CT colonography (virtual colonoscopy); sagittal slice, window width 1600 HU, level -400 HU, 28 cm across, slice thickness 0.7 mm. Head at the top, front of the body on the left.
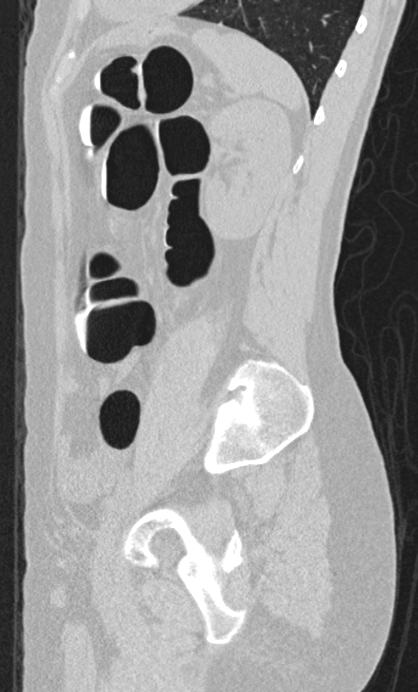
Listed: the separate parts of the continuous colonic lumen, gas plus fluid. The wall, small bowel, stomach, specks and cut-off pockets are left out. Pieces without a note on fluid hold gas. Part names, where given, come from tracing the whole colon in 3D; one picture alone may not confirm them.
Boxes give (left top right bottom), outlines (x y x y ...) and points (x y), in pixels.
The fluid lies against the anterior wall of the bowel, so the patient is prone (lying on the front).
The plane lies 5 cm left of the midline. Colon lumen: 9 pieces.
1. Colonic loop: (75 279 154 361); 3.5 cm wide; 15% of it is fluid, contrast-tagged, about 400 HU, up to 14 mm deep, fluid at (75 288 95 352).
2. Colonic loop: (79 107 119 146); 2.2 cm wide; fluid fills about 35%, tagged (780 HU), up to 10 mm deep, fluid at (79 107 93 145).
3. Colonic loop: (90 254 117 278); 1.5 cm wide.
4. Colonic loop: outline (120 57 131 57 135 60 135 63 129 68 137 79 136 99 139 102 139 106 135 108 122 104 114 96 98 89 95 84 96 74 102 72); 2.1 cm wide; about 5% fluid, contrast-tagged, about 650 HU, up to 5 mm deep, fluid at (95 72 101 88).
5. Colonic loop: (100 390 139 448); 2.5 cm wide.
6. Colonic loop: (101 125 158 209); 3.6 cm wide; fluid fills about 5%, contrast-tagged, about 510 HU, up to 5 mm deep, fluid at (101 158 107 198).
7. Colonic loop: (143 46 192 112); 3.1 cm wide.
8. Colonic loop: (160 117 209 174); 3.0 cm wide.
9. Colonic loop: (166 179 213 285); 2.7 cm wide.